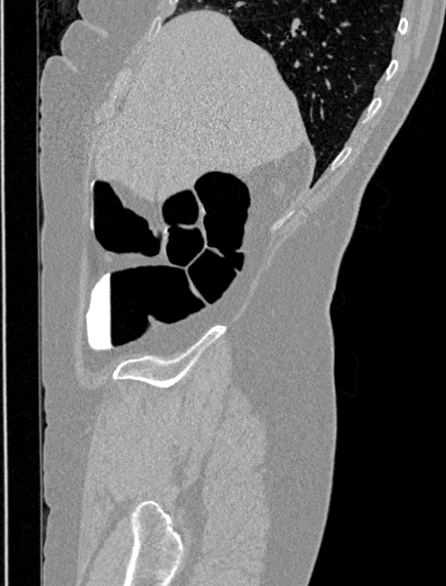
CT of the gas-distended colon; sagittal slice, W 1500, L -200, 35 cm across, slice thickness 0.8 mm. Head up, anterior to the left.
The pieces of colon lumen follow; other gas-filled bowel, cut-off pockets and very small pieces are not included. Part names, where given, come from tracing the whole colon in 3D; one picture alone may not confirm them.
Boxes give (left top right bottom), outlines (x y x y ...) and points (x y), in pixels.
Patient prone (lying on the front): fluid settles along the anterior wall.
The plane lies 10 cm right of the midline. Colon lumen: 4 pieces.
1. Colonic loop: (86 265 204 347); 4.7 cm wide; about 25% fluid, contrast-tagged, about 780 HU, up to 22 mm deep, fluid at (86 273 113 347).
2. Colonic loop: outline (96 181 108 183 122 207 147 222 148 230 159 240 156 254 117 252 101 244 90 225 89 187); 3.5 cm wide; a trace of fluid.
3. Colonic loop: (163 191 203 265); 2.4 cm wide; no fluid.
4. Colonic loop: outline (210 172 234 176 244 183 249 198 241 244 234 250 243 255 241 267 233 267 234 277 212 302 196 287 188 270 206 249 222 258 225 256 217 247 208 245 204 224 207 212 195 189 196 181); 3.6 cm wide; gas-filled, no fluid.